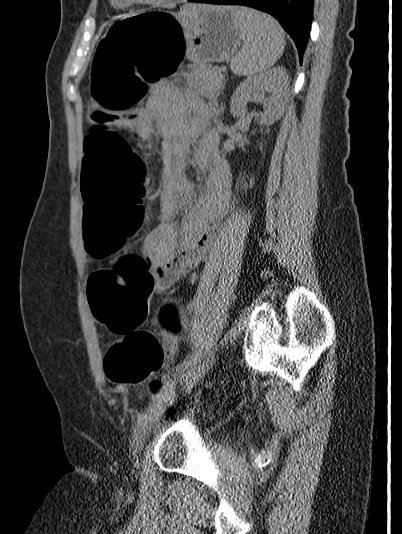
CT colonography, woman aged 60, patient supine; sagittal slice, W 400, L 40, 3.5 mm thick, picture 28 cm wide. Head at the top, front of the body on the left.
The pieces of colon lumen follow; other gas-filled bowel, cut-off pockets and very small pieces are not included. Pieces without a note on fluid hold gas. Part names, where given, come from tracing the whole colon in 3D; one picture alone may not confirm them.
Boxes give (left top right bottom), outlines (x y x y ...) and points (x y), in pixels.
The plane lies 5 cm left of the midline. Colon lumen: 4 pieces.
1. Transverse colon: (82 132 144 254); 3.9 cm wide.
2. Transverse colon: outline (126 257 139 258 143 264 135 267 149 274 152 285 145 295 144 317 129 331 120 333 95 316 88 298 88 282 92 274 105 271 111 274 117 286 131 287 118 270); 2.9 cm wide.
3. Splenic flexure running into the transverse colon: (92 14 183 107); 3.8 cm wide.
4. Sigmoid colon near the descending colon: (104 332 161 380); 2.2 cm wide.